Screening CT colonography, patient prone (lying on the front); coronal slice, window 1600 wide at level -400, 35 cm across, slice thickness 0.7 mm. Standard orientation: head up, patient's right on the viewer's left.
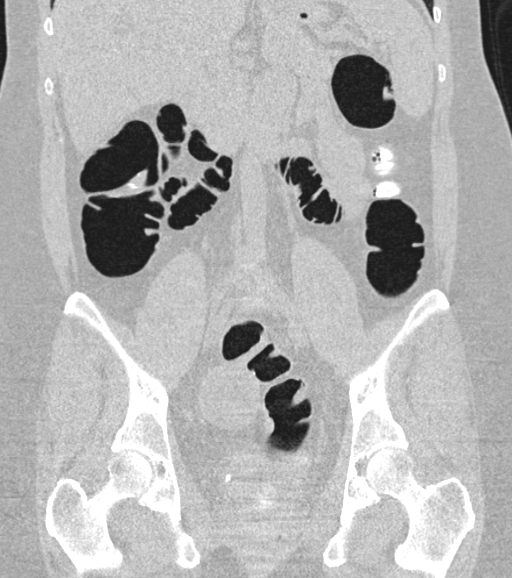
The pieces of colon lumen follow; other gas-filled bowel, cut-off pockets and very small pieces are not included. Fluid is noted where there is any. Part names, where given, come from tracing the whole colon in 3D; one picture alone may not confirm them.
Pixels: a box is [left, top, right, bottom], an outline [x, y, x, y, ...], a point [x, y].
The open lumen of the colon shows in 7 places.
1. Hepatic flexure, on the patient's right: outline [132, 121, 145, 123, 155, 138, 155, 182, 147, 184, 149, 170, 144, 168, 112, 189, 84, 189, 81, 174, 85, 164, 98, 150, 111, 147, 109, 141]; 3.0 cm wide.
2. Ascending colon near the hepatic flexure, on the patient's right: [82, 192, 163, 276]; 4.1 cm wide.
3. Sigmoid colon, near the midline: [223, 322, 262, 358]; 1.8 cm wide.
4. Sigmoid colon, near the midline: outline [270, 344, 272, 349, 265, 358, 271, 359, 281, 356, 286, 359, 289, 365, 286, 370, 279, 373, 275, 377, 268, 380, 262, 380, 256, 375, 256, 371, 253, 368, 250, 369, 248, 367, 248, 364]; 1.5 cm wide.
5. Sigmoid colon near the rectum, near the midline: outline [289, 379, 300, 382, 287, 407, 296, 407, 306, 400, 310, 408, 307, 417, 302, 417, 294, 423, 300, 426, 303, 423, 307, 424, 305, 433, 295, 446, 292, 443, 291, 447, 286, 449, 276, 446, 279, 443, 273, 439, 273, 436, 271, 437, 275, 429, 275, 422, 266, 406, 265, 398, 271, 387, 278, 386]; 1.7 cm wide.
6. Left colic (splenic) flexure, on the patient's left: [332, 55, 394, 127]; 3.5 cm wide.
7. Descending colon near the sigmoid colon, on the patient's left: [366, 200, 423, 294]; 3.3 cm wide.